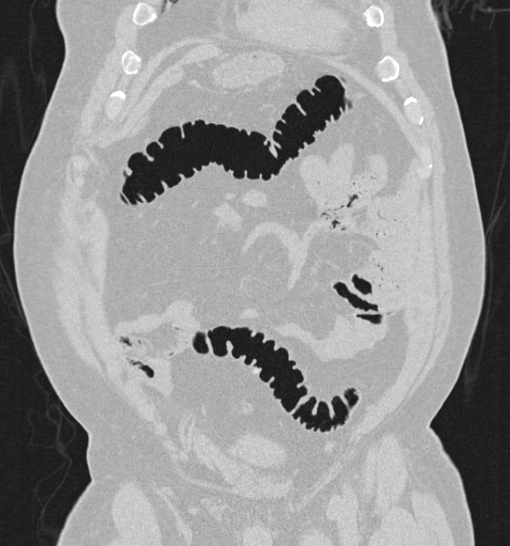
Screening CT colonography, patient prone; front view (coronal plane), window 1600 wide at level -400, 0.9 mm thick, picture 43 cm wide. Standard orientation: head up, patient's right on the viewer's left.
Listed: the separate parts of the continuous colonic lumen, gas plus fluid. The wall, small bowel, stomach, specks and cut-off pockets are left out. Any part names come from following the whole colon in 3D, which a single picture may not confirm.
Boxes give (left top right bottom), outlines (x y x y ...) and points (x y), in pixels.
The open lumen of the colon shows in 5 places.
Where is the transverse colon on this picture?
Across the midline, outline (324 76 333 76 343 88 344 108 338 107 337 118 330 114 323 129 311 134 313 141 303 141 276 174 249 178 244 169 237 178 232 169 210 161 200 169 193 166 191 176 178 173 171 186 161 179 163 191 153 192 149 201 137 192 141 201 132 203 123 192 133 172 131 156 141 153 152 162 147 147 155 142 163 148 159 139 173 127 183 139 189 122 202 120 248 136 260 133 276 159 275 146 282 147 273 137 282 133 277 122 286 123 282 116 292 104 306 116 297 97 304 90 314 96 313 88 320 92 315 84), 3.2 cm wide, no fluid.
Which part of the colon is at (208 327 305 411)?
Sigmoid colon, 2.2 cm wide, gas only.
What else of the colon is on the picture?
Sigmoid colon, on the patient's right, (194 334 207 352), 1.0 cm wide, gas only.
Sigmoid colon, on the patient's left, outline (335 397 340 399 347 410 342 424 337 423 331 425 329 429 321 430 319 427 314 429 313 426 307 428 307 422 301 422 300 415 294 418 293 414 310 398 314 398 315 402 310 410 310 414 315 415 319 403 323 402 327 407 328 416 332 420 336 415 332 403 333 398), 1.4 cm wide, no fluid.
Sigmoid-descending junction, on the patient's left, (345 389 357 406), 0.7 cm wide, gas only.